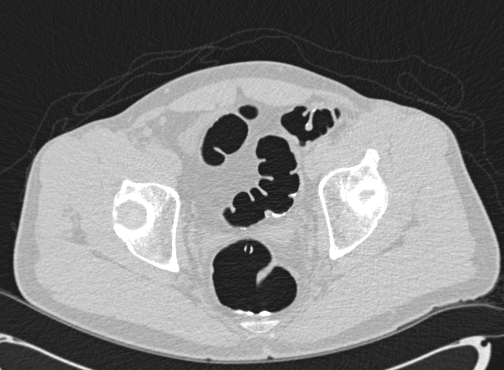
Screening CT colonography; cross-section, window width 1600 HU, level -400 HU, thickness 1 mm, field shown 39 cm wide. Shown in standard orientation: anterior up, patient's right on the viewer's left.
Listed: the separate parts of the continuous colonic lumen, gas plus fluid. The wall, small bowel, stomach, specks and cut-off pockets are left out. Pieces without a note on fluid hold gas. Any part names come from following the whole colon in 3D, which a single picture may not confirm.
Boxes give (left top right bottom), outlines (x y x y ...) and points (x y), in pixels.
Patient supine (face up): fluid settles along the back wall.
Height: about 13 cm below the top of the iliac crests. Colon lumen: 5 pieces.
Sigmoid colon, near the midline, at outline (229 114 235 115 246 124 246 135 239 147 230 153 214 145 212 148 223 156 223 160 219 164 208 163 203 156 202 150 207 132 220 118): 2.6 cm wide. Rectum, near the midline, at (213 240 295 315): 3.4 cm wide, fluid fills about 5%, tagged bright, near 590 HU, up to 5 mm deep, fluid at (235 309 271 315). Sigmoid colon, near the midline, at outline (267 136 285 140 293 155 296 164 288 173 297 175 298 185 296 191 287 194 292 203 281 212 266 208 262 218 248 225 232 224 224 213 227 209 232 214 236 211 233 201 239 193 246 193 252 202 255 200 250 191 253 188 265 197 268 195 259 182 262 179 272 181 274 177 259 172 259 165 266 158 258 157 256 153 259 140): 2.2 cm wide, gas, with bright residue at its wall. Sigmoid colon, near the midline, at (240 106 256 118): 0.9 cm wide. Sigmoid colon, on the patient's left, at outline (296 107 305 108 301 112 303 117 308 113 308 118 303 128 306 131 308 132 313 128 313 116 317 110 321 111 325 109 329 111 332 125 327 125 324 133 320 133 313 139 307 139 301 144 303 142 295 134 291 133 281 122 282 117 293 111): 1.6 cm wide.
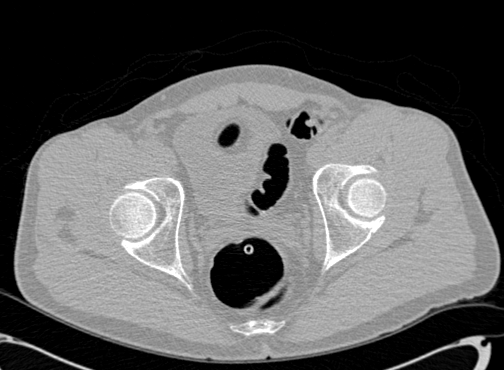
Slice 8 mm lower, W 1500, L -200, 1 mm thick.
Colon lumen: 4 pieces.
Rectum, near the midline, at (211 238 282 307): 4.3 cm wide. Sigmoid colon, near the midline, at (219 125 238 145): 1.1 cm wide. Sigmoid colon, near the midline, at outline (274 144 279 144 285 148 285 153 282 156 287 160 287 181 275 202 262 209 254 203 252 194 257 190 263 195 266 191 263 186 264 181 272 178 264 170 264 165 269 157 270 148): 1.7 cm wide. Sigmoid colon, on the patient's left, at outline (303 112 308 116 308 118 306 118 303 122 309 128 308 138 297 137 291 132 296 119): 1.1 cm wide.
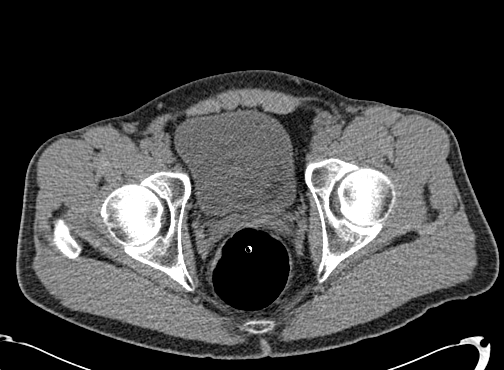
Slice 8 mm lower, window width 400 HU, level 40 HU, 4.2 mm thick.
Colon lumen: one piece.
Rectum, near the midline, at (214 230 288 308): 5.2 cm wide.